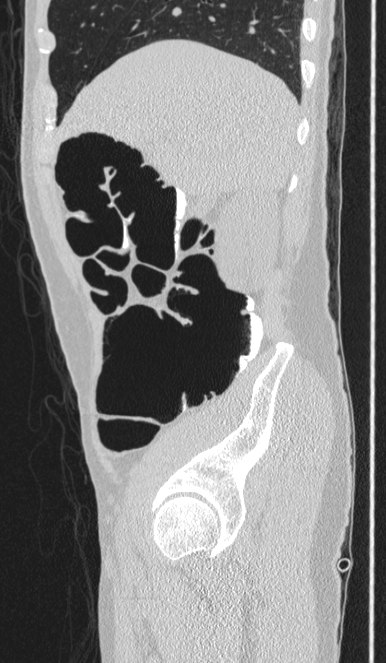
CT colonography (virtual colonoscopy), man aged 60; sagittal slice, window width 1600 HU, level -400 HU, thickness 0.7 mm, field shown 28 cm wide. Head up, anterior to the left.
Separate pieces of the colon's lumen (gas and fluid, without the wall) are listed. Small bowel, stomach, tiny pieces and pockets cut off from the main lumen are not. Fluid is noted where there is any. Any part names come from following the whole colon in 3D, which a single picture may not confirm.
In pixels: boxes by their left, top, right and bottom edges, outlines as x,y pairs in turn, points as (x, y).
Patient supine (face up): fluid settles along the posterior wall.
The plane lies 8 cm right of the midline. Colon lumen: 5 pieces.
Stretch from the transverse colon to the ascending colon at outline (86,133,103,134,136,150,142,161,139,166,151,167,158,175,154,180,162,181,162,189,178,188,184,194,184,211,177,220,178,228,173,229,177,234,177,257,169,268,138,259,137,245,128,228,135,211,124,216,115,203,122,192,111,192,110,182,117,173,112,165,102,167,104,181,97,186,107,194,107,207,114,208,119,216,127,246,104,244,81,256,70,245,66,235,69,218,86,224,93,221,82,209,68,209,55,167,61,144): 3.5 cm wide, about 5% fluid, contrast-tagged, about 850 HU, up to 9 mm deep, fluid at (l=174, t=188, r=185, b=228), (l=173, t=230, r=177, b=256) and (l=121, t=238, r=127, b=247). Stretch from the ascending colon to the cecum at outline (195,254,211,260,225,288,252,299,253,308,244,306,239,314,243,317,252,312,261,321,262,338,256,353,237,375,231,374,232,379,220,393,210,390,210,398,204,393,201,402,189,405,187,394,182,391,178,407,181,411,170,421,98,411,97,386,106,359,106,321,131,306,142,305,153,309,161,320,164,311,183,327,191,325,193,321,171,309,167,301,172,288,182,289,185,294,200,293,194,286,174,281,183,273,178,269,181,262): 6.4 cm wide, about 5% fluid, tagged (810 HU), fluid at (l=245, t=295, r=253, b=309) and outline (250,312,254,313,261,321,262,338,258,343,256,353,253,355,252,358,246,360,245,366,236,375,235,372,237,372,239,368,237,363,239,362,239,360,237,359,238,357,248,356,249,355,247,354,250,352,250,345,248,344,248,341,250,340,248,339,250,338,250,332,248,331,250,329). Sigmoid colon at (l=98, t=419, r=158, b=450): 2.2 cm wide. Ascending colon at (l=181, t=220, r=202, b=249): 1.2 cm wide. Ascending colon at (l=201, t=230, r=213, b=246): 0.7 cm wide.